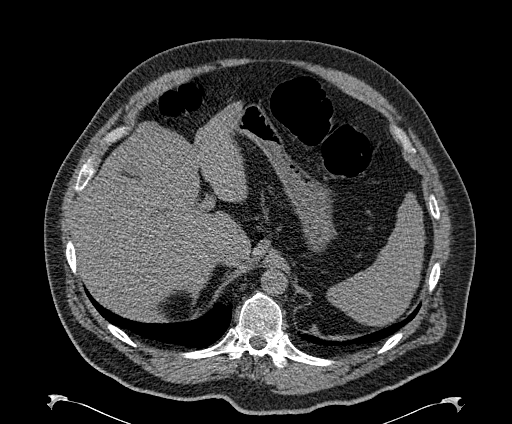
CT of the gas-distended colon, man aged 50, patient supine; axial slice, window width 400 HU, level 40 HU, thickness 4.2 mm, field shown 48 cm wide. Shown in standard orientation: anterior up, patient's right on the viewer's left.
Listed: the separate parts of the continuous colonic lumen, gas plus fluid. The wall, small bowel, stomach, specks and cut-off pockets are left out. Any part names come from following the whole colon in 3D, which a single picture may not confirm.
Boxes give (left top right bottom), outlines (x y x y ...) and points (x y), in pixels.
Level: about 19 cm above the iliac crests. 4 separate pieces of colon lumen.
1. Transverse colon, on the patient's right: (161 92 181 113); 1.6 cm wide; gas only.
2. Transverse colon, on the patient's right: (179 86 199 108); 1.6 cm wide; gas-filled, no fluid.
3. Splenic flexure running into the transverse colon, on the patient's left: (271 78 331 144); 4.2 cm wide; no fluid.
4. Descending colon near the splenic flexure, on the patient's left: (323 127 367 174); 2.6 cm wide; filled with gas.